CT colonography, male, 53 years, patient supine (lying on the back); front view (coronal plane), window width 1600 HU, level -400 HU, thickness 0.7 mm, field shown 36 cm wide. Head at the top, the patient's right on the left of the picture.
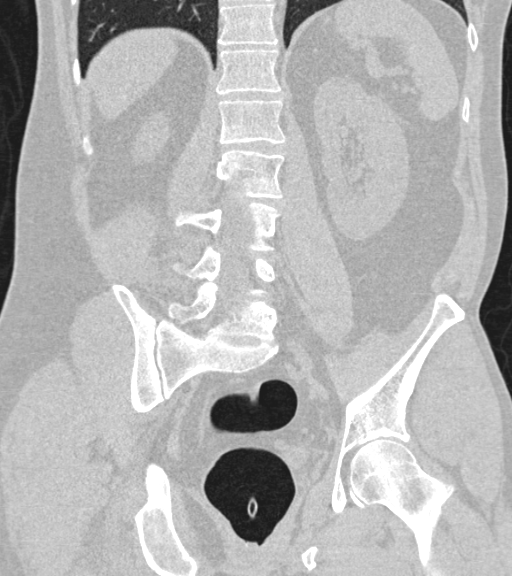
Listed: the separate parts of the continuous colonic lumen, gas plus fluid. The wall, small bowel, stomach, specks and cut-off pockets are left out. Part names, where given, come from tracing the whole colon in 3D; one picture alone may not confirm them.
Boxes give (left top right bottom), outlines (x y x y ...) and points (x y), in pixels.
Colon lumen: 2 pieces.
Rectum, across the midline, at (205 448 294 544): 5.4 cm wide, gas-filled, no fluid. Rectosigmoid region, near the midline, at (211 381 296 431): 2.7 cm wide, no fluid.